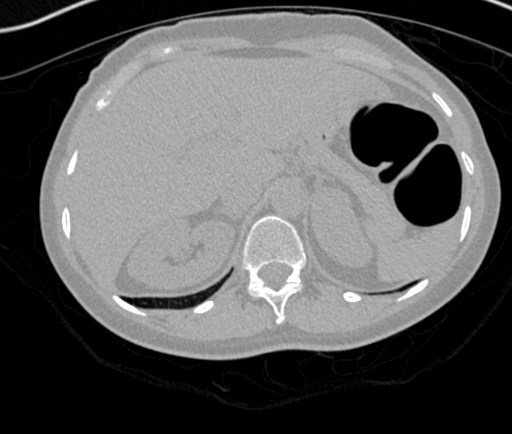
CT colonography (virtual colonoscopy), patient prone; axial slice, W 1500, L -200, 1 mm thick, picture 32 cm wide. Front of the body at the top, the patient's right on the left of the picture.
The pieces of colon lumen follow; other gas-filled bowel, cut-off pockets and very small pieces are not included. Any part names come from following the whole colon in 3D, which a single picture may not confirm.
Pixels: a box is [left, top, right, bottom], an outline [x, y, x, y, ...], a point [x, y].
The slice lies about 14 cm above the iliac crests. The open lumen of the colon shows in 2 places.
Left colic (splenic) flexure, on the patient's left, at outline [381, 104, 399, 105, 424, 113, 437, 128, 435, 138, 389, 181, 382, 181, 380, 173, 394, 162, 382, 160, 377, 165, 367, 164, 356, 156, 351, 142, 351, 123, 356, 114, 365, 107, 366, 114]: 3.5 cm wide, gas-filled, no fluid. Descending colon near the left colic (splenic) flexure, on the patient's left, at [395, 145, 460, 225]: 3.5 cm wide, gas only.